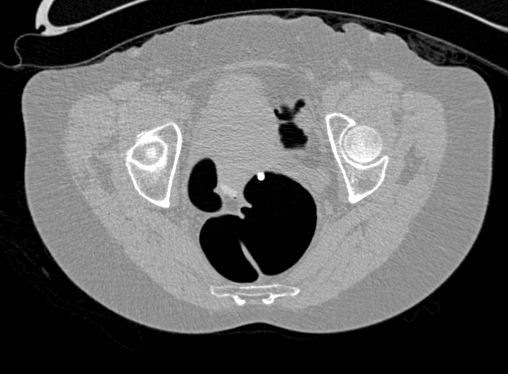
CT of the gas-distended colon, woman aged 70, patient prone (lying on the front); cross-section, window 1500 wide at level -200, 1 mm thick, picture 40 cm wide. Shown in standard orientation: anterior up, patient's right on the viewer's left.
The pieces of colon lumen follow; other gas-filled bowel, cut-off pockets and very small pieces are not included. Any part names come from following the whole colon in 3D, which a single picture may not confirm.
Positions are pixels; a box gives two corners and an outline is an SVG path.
The slice lies about 11 cm below the iliac crests. Colon lumen: 4 pieces.
1. Sigmoid colon, on the patient's right: x1=188 y1=159 x2=220 y2=211; 2.1 cm wide; gas-filled, no fluid.
2. Rectum near the sigmoid colon, across the midline: outline M265 172L285 176L307 191L315 205L313 234L299 258L274 274L264 273L239 240L243 256L257 276L252 281H235L212 265L201 246L200 233L211 218L232 215L243 220L241 208L252 207L244 195L245 187L255 175L263 181Z; 5.3 cm wide; gas, with bright residue at its wall.
3. Sigmoid colon, near the midline: x1=275 y1=108 x2=291 y2=119; 0.6 cm wide; no fluid.
4. Sigmoid colon, near the midline: x1=280 y1=123 x2=306 y2=147; 1.4 cm wide; no fluid.